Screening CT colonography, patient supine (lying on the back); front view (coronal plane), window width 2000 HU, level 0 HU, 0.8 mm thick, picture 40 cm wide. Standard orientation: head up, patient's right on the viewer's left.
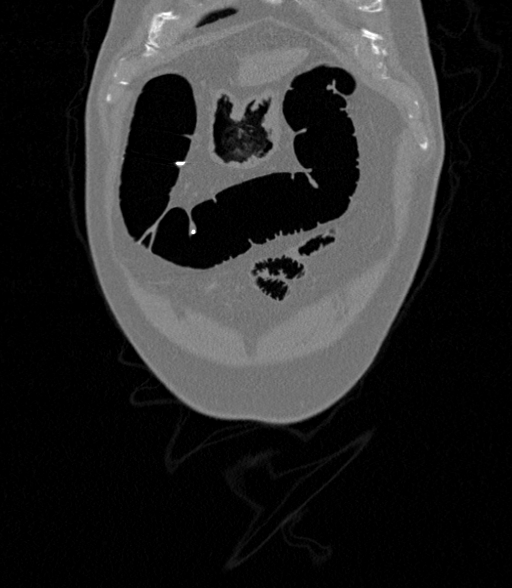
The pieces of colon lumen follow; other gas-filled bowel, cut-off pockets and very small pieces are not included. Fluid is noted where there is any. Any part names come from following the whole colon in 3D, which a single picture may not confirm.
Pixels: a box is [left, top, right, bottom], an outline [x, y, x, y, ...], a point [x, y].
The open lumen of the colon shows in 2 places.
Transverse colon near the hepatic flexure, on the patient's right, at outline [167, 74, 180, 76, 189, 84, 195, 124, 192, 133, 181, 135, 190, 140, 189, 145, 183, 160, 173, 162, 178, 172, 164, 209, 135, 240, 120, 205, 121, 174, 138, 97, 150, 80]: 4.5 cm wide, gas-filled; some tagged residue lies along the wall. Transverse colon, across the midline, at outline [322, 66, 341, 69, 354, 81, 347, 94, 334, 78, 325, 86, 345, 101, 338, 109, 351, 121, 358, 154, 358, 177, 344, 211, 298, 232, 285, 235, 279, 229, 262, 243, 248, 238, 245, 251, 208, 267, 154, 253, 159, 223, 173, 208, 186, 213, 190, 237, 197, 232, 193, 208, 216, 203, 228, 187, 273, 173, 290, 173, 293, 180, 298, 172, 319, 187, 309, 173, 313, 169, 295, 153, 295, 137, 307, 128, 291, 127, 283, 101, 296, 77]: 4.7 cm wide.